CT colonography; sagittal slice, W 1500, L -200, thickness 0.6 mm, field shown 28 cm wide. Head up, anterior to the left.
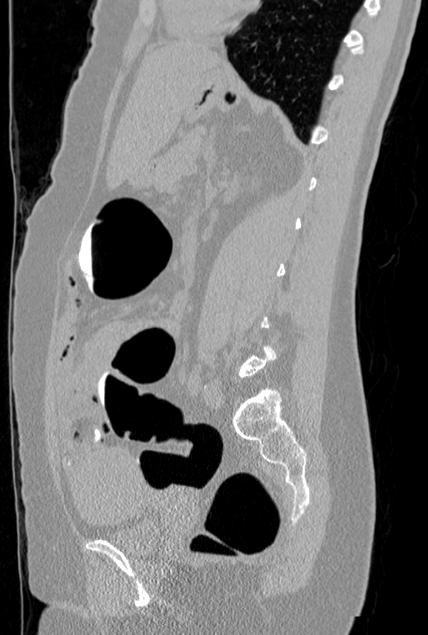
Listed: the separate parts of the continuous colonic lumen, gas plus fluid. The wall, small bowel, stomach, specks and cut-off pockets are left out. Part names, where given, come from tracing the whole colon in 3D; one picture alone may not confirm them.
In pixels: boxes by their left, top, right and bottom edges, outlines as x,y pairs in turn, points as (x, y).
Position: prone (face down), as the fluid layers on the front side.
The plane lies 3 cm left of the midline. 5 separate pieces of colon lumen.
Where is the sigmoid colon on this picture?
Outline (103,376,112,376,134,387,138,396,152,395,170,403,179,409,184,425,205,424,216,430,222,444,220,459,204,485,172,481,163,487,150,484,141,466,143,451,188,457,194,444,188,438,176,437,158,442,155,434,147,440,134,439,130,438,129,429,122,435,116,433,108,412,101,408,99,382), 2.6 cm wide, a little fluid, tagged (680 HU), up to 5 mm deep, fluid at (l=99, t=377, r=106, b=408); (l=112, t=328, r=174, b=382), 3.1 cm wide, no fluid.
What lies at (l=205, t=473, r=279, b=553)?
Rectum, 4.1 cm wide, no fluid.
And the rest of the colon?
Transverse colon, (l=79, t=199, r=171, b=297), 5.1 cm wide, 10% of it is fluid, tagged (1050 HU), up to 11 mm deep, fluid at (l=79, t=223, r=95, b=291).
Rectum, outline (199,535,207,536,209,539,215,541,216,543,228,547,230,550,234,552,234,554,213,553,212,551,201,551,191,549,193,539), 1.0 cm wide, filled with gas.